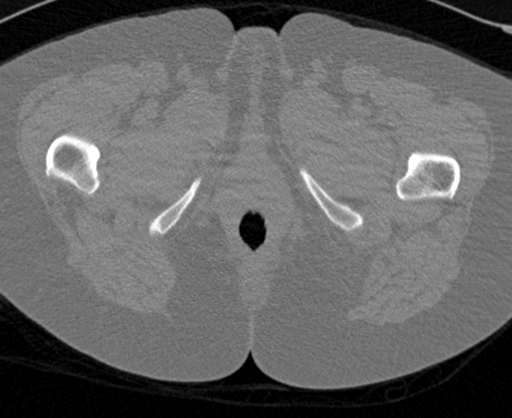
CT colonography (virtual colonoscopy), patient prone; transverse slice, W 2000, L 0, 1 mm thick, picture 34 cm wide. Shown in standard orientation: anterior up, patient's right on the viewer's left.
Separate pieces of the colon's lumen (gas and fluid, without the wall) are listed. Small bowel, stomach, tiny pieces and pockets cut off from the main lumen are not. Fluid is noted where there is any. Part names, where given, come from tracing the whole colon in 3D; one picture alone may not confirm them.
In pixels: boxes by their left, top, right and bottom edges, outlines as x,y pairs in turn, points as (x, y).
The slice lies about 20 cm below the iliac crests. Colon lumen: one piece.
Rectum, near the midline, at (l=240, t=213, r=264, b=249): 1.6 cm wide.